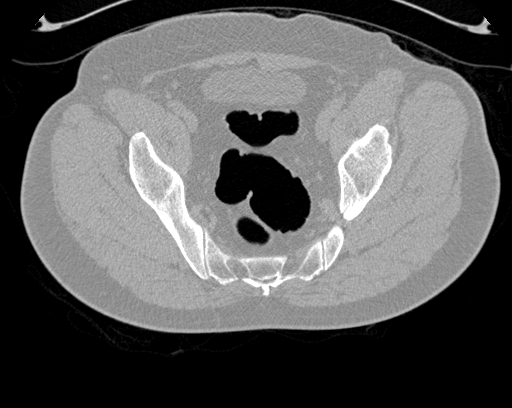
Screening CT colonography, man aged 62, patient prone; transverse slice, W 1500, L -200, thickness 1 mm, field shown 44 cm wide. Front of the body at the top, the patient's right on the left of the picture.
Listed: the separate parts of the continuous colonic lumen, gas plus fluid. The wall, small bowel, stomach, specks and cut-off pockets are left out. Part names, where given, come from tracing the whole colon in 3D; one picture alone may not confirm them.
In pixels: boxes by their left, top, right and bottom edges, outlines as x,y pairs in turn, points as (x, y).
Height: about 11 cm below the top of the iliac crests. 3 separate pieces of colon lumen.
1. Colonic loop, near the midline: outline (229,150,237,150,241,157,249,154,270,157,288,170,292,178,300,180,309,200,308,213,300,226,283,232,268,225,250,205,251,189,234,203,217,196,215,188,221,160); 4.5 cm wide; filled with gas.
2. Colonic loop, near the midline: (l=227, t=111, r=297, b=145); 2.2 cm wide; no fluid.
3. Rectum, near the midline: (l=238, t=218, r=267, b=242); 1.5 cm wide; gas-filled, no fluid.